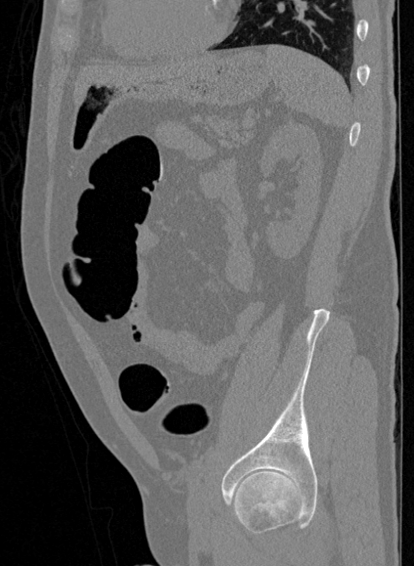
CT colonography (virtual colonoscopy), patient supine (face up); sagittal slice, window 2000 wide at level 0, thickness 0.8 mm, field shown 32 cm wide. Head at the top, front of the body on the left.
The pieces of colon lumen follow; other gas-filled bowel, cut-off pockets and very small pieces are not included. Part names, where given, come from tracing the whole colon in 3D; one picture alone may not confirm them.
In pixels: boxes by their left, top, right and bottom edges, outlines as x,y pairs in turn, points as (x, y).
The plane lies 6 cm left of the midline. The open lumen of the colon shows in 3 places.
Transverse colon at outline (133,136,146,137,154,144,162,176,151,181,151,190,145,185,140,188,150,198,143,220,133,223,137,231,137,279,128,308,119,317,106,313,106,319,99,320,69,292,63,271,67,266,71,284,78,287,82,276,76,259,84,263,92,260,73,249,79,232,78,204,85,190,95,188,89,180,91,167,109,149): 4.4 cm wide, under 5% fluid, contrast-tagged, about 390 HU, up to 3 mm deep, fluid at (l=159, t=164, r=162, b=179). Sigmoid colon at (l=119, t=364, r=167, b=410): 3.3 cm wide, no fluid. Sigmoid colon at (l=163, t=404, r=207, b=433): 2.3 cm wide, gas-filled, no fluid.